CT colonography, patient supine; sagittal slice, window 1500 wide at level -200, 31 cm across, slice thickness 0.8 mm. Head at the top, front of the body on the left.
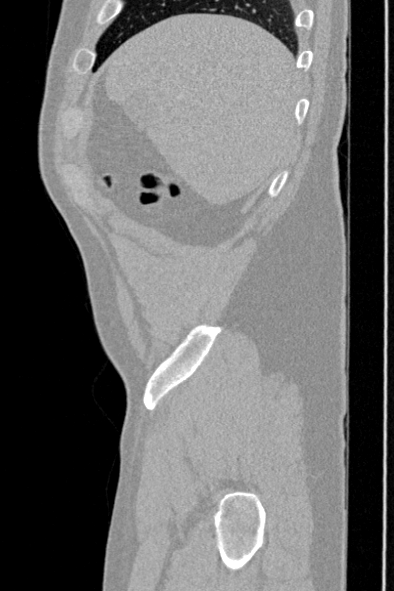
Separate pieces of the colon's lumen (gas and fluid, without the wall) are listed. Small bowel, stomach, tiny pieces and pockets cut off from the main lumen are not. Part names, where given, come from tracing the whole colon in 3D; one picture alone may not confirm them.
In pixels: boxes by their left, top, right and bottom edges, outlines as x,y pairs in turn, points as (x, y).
The plane lies 12 cm right of the midline. 2 separate pieces of colon lumen.
1. Ascending colon: (l=141, t=193, r=157, b=203); 0.7 cm wide; gas only.
2. Ascending colon: (l=142, t=175, r=156, b=187); 0.9 cm wide; filled with gas.